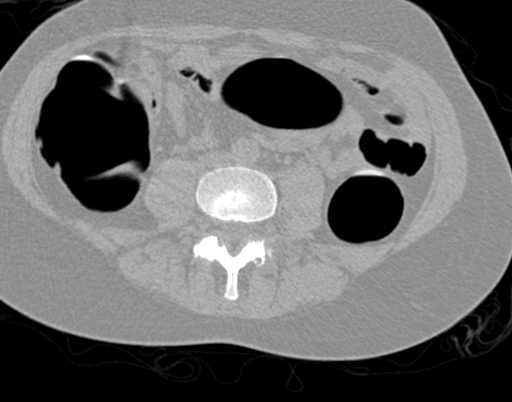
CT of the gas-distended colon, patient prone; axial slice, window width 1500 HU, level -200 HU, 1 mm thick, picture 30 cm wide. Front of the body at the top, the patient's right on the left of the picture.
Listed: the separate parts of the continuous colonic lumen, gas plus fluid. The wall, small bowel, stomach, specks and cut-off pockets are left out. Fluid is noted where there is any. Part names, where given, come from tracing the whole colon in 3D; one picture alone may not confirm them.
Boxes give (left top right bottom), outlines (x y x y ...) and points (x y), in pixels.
Level: about 1 cm above the top of the iliac crests. Colon lumen: 3 pieces.
Cecum near the ascending colon, on the patient's right, at (36 61 148 210): 4.9 cm wide, gas-filled; some tagged residue lies along the wall. Sigmoid colon, near the midline, at (222 59 341 128): 4.0 cm wide. Descending colon, on the patient's left, at (328 176 402 242): 3.7 cm wide, gas-filled; some tagged residue lies along the wall.